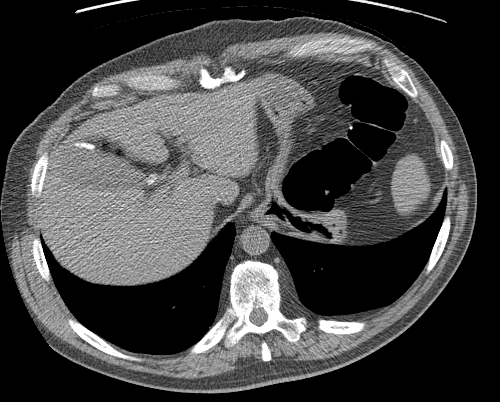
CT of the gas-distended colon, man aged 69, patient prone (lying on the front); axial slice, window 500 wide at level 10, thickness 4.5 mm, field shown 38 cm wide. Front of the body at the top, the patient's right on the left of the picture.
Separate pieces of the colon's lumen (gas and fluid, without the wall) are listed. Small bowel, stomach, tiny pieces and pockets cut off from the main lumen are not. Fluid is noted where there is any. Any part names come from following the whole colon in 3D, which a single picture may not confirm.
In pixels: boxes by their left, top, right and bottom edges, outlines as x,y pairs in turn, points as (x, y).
Level: about 18 cm above the top of the iliac crests. Colon lumen: 3 pieces.
| Part | Side | Place | Width |
| --- | --- | --- | --- |
| descending colon running into the left colic (splenic) flexure | on the patient's left | outline (338,139,345,140,370,162,367,169,336,196,330,188,322,189,322,198,328,196,332,201,328,210,300,208,291,204,283,190,284,180,291,168,314,151,324,152,327,145) | 3.1 cm |
| left colic (splenic) flexure | on the patient's left | outline (352,77,370,80,383,88,396,91,403,97,406,105,402,110,403,118,399,128,386,127,353,115,352,109,360,104,360,99,344,102,340,95,342,85) | 2.8 cm |
| left colic (splenic) flexure | on the patient's left | outline (358,124,394,135,380,157,374,159,350,138,350,132) | 2.0 cm |